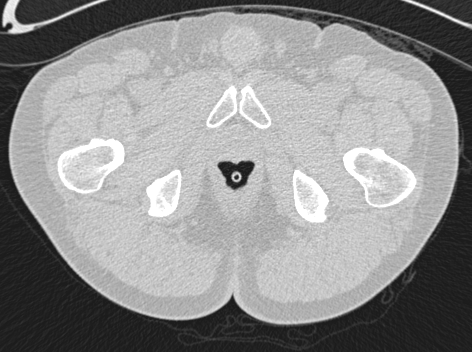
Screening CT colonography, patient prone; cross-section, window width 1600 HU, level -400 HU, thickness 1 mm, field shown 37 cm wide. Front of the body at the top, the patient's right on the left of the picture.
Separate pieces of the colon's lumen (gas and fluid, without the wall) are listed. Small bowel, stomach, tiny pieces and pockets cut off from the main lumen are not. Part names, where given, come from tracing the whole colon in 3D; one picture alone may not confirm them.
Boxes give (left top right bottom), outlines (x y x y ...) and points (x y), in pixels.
The slice lies about 17 cm below the top of the iliac crests. One piece of colon lumen.
1. Rectum, near the midline: outline (222 162 230 162 235 165 237 165 240 162 251 162 253 165 252 169 246 176 244 184 234 188 227 183 226 177 218 166 219 163); 1.6 cm wide; gas only.